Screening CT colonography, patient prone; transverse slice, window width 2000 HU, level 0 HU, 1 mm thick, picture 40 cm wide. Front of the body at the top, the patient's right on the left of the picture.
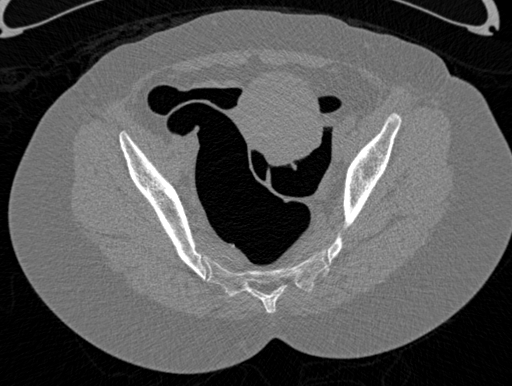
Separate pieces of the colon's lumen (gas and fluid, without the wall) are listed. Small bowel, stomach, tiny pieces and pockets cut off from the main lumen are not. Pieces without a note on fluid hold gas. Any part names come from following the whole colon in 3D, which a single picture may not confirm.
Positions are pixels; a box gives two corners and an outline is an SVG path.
Height: about 9 cm below the iliac crests. The open lumen of the colon shows in one place.
1. Sigmoid colon near the rectum, across the midline: outline M193 103L209 106L234 124L246 145L248 168L258 183L284 203H301L309 211L305 229L269 263L252 262L233 242L224 240L208 219L196 186L200 126L195 124L180 134L167 124L174 112Z; 5.1 cm wide.
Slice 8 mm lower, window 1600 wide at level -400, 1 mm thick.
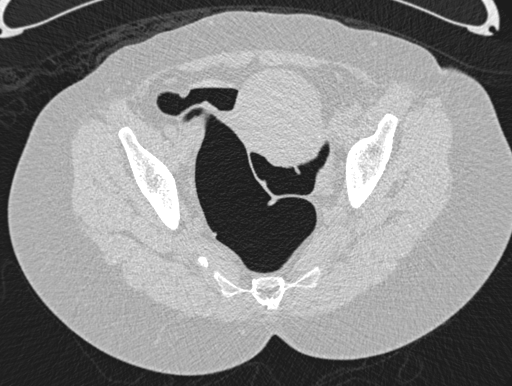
One piece of colon lumen.
1. Sigmoid colon near the rectum, across the midline: outline M210 115L231 130L243 145L254 179L270 197L267 206L283 198H297L306 200L314 209L312 230L277 269H250L234 250L217 239V232L207 221L198 197L195 172Z; 4.9 cm wide.
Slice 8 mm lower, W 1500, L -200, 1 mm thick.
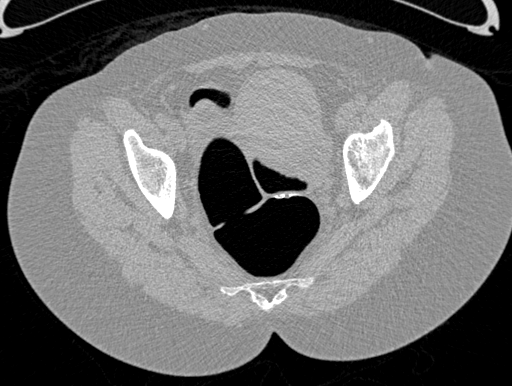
Colon lumen: one piece.
1. Rectum near the sigmoid colon, across the midline: outline M216 139L226 140L240 151L261 197L244 210L245 215L271 198L304 197L315 206L317 230L284 271L254 275L215 238L214 232L226 222L211 224L200 196L199 174L204 152Z; 5.1 cm wide; gas, with bright residue at its wall.